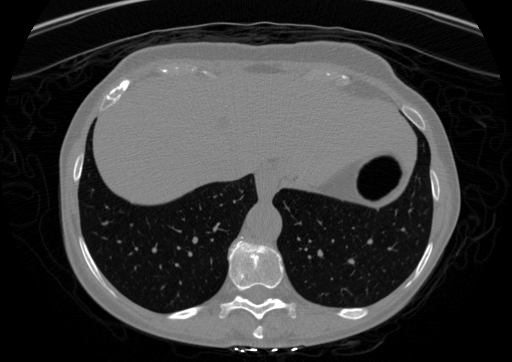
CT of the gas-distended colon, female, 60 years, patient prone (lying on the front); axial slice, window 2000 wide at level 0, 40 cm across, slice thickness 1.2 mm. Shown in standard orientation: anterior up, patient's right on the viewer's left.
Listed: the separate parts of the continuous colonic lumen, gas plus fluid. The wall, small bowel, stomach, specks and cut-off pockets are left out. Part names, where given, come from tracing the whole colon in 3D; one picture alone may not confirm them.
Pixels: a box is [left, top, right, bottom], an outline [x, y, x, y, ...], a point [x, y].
Height: about 20 cm above the iliac crests. One piece of colon lumen.
Left colic (splenic) flexure, on the patient's left, at [358, 157, 400, 199]: 2.7 cm wide, no fluid.